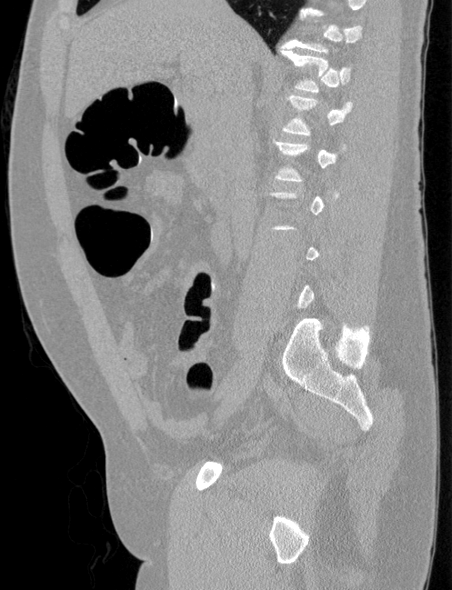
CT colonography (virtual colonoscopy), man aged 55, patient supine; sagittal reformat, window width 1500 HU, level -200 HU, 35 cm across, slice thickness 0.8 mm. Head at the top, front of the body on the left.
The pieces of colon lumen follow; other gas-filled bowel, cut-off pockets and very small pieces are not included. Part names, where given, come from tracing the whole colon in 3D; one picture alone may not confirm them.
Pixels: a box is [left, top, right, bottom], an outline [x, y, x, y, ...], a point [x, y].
The plane lies 3 cm right of the midline. The open lumen of the colon shows in 3 places.
| Part | Place | Width | Content |
| --- | --- | --- | --- |
| transverse colon running into the hepatic flexure | outline [148, 83, 168, 89, 175, 116, 181, 109, 187, 130, 184, 143, 173, 156, 167, 155, 167, 144, 159, 154, 152, 154, 154, 145, 150, 143, 145, 154, 130, 136, 127, 143, 137, 154, 136, 164, 123, 167, 115, 158, 110, 159, 108, 164, 116, 172, 115, 181, 105, 187, 93, 186, 88, 177, 106, 170, 97, 168, 85, 173, 74, 168, 66, 154, 68, 136, 72, 132, 85, 134, 76, 125, 96, 100, 101, 101, 104, 95, 121, 88, 131, 101, 132, 89] | 3.8 cm | gas, with bright residue at its wall |
| transverse colon | [75, 205, 149, 275] | 4.5 cm | gas only |
| transverse colon | [105, 187, 125, 198] | 0.7 cm | gas-filled, no fluid |